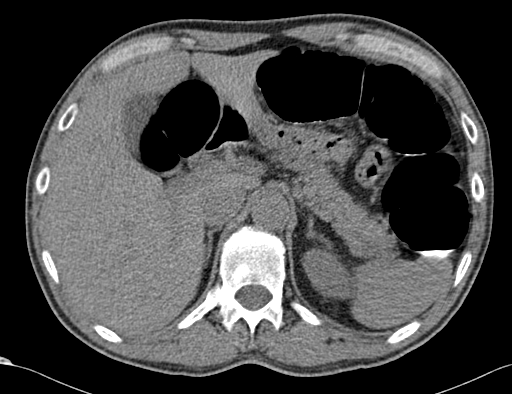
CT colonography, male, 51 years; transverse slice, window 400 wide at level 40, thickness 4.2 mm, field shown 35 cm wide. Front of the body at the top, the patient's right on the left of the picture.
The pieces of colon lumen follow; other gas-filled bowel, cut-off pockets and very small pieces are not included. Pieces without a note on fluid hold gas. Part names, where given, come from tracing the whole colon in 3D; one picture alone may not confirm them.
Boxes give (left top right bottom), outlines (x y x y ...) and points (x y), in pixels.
Patient supine (lying on the back): fluid settles along the posterior wall.
Level: about 13 cm above the top of the iliac crests. The open lumen of the colon shows in 5 places.
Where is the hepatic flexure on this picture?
On the patient's right, outline (155 121 159 132 176 155 175 160 165 167 157 167 152 164 146 157 143 148 145 135), 1.8 cm wide; on the patient's right, (159 83 217 155), 3.6 cm wide.
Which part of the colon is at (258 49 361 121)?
Transverse colon, 4.3 cm wide.
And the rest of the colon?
Left colic (splenic) flexure running into the transverse colon, on the patient's left, (360 67 447 152), 3.9 cm wide.
Descending colon running into the left colic (splenic) flexure, on the patient's left, (384 155 467 255), 4.1 cm wide, 5% of it is fluid, tagged (360 HU), up to 6 mm deep, fluid at (419 247 453 255).
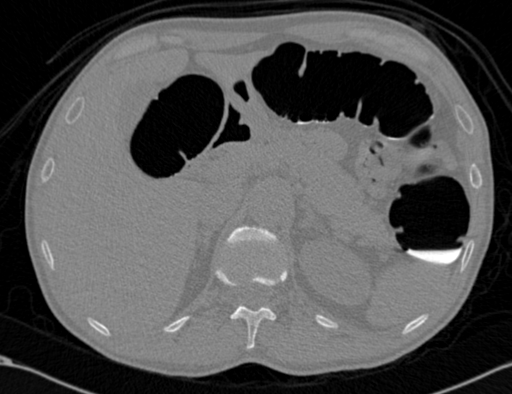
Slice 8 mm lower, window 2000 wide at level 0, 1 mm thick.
Colon lumen: 4 pieces.
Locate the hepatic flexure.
On the patient's right, (131 75 223 177), 4.4 cm wide.
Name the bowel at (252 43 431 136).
Transverse colon near the left colic (splenic) flexure, 3.9 cm wide, gas-filled; some tagged residue lies along the wall.
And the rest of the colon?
Descending colon near the left colic (splenic) flexure, on the patient's left, (390 177 468 264), 4.5 cm wide, 15% of it is fluid, tagged (980 HU), up to 13 mm deep, fluid at (406 246 460 264).
Left colic (splenic) flexure, on the patient's left, (412 130 428 144), 0.7 cm wide.
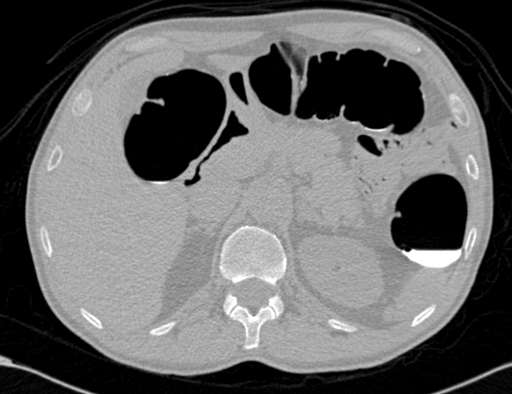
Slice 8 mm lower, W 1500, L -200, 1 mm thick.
Colon lumen: 4 pieces.
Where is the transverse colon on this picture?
Near the midline, (249 44 290 114), 2.7 cm wide; on the patient's left, (296 49 423 133), 4.1 cm wide, gas-filled; some tagged residue lies along the wall.
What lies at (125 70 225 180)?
Hepatic flexure, 4.7 cm wide, gas-filled; some tagged residue lies along the wall.
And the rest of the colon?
Descending colon near the left colic (splenic) flexure, on the patient's left, (391 174 466 267), 4.5 cm wide, about 15% fluid, tagged bright, near 1010 HU, up to 14 mm deep, fluid at (402 247 461 267).